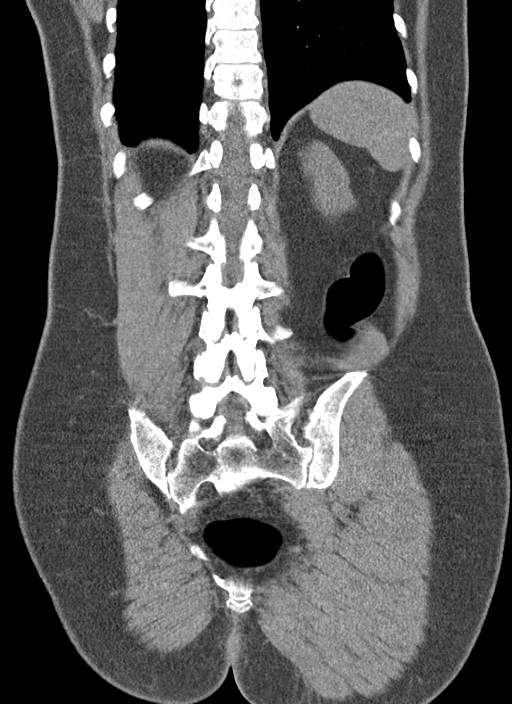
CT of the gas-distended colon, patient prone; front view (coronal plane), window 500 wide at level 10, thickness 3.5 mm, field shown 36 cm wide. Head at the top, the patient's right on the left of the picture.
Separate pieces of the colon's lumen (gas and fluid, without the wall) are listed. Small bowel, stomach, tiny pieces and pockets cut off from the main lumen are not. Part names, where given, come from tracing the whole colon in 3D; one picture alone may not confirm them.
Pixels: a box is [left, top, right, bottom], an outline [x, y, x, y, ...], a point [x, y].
2 separate pieces of colon lumen.
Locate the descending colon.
On the patient's left, outline [367, 257, 376, 260, 379, 267, 381, 287, 377, 302, 366, 314, 336, 327, 330, 320, 332, 289, 336, 284, 351, 279, 353, 268, 361, 259], 2.7 cm wide, gas only.
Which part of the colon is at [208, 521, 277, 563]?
Rectum near the sigmoid colon, 2.9 cm wide, gas-filled, no fluid.